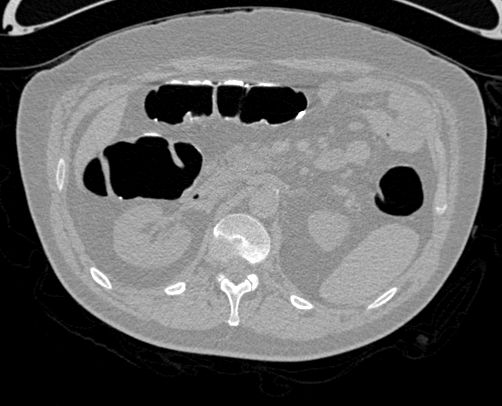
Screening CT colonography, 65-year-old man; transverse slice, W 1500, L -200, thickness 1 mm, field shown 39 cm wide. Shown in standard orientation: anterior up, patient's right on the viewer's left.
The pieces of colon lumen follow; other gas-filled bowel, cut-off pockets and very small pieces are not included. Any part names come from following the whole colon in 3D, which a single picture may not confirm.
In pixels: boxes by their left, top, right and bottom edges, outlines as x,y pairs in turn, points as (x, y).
The fluid lies against the front wall of the bowel, so the patient is prone.
Level: about 12 cm above the top of the iliac crests. 5 separate pieces of colon lumen.
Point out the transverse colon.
Transverse colon running into the right colic (hepatic) flexure, on the patient's right, (l=145, t=80, r=214, b=123), 2.7 cm wide, about 10% fluid, tagged bright, near 410 HU, up to 5 mm deep, fluid at (l=166, t=80, r=214, b=86); near the midline, (l=217, t=80, r=306, b=123), 2.8 cm wide, 10% of it is fluid, contrast-tagged, about 500 HU, fluid at (l=219, t=80, r=277, b=90).
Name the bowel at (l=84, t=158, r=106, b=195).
Ascending colon, 1.5 cm wide, no fluid.
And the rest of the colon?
Ascending colon near the right colic (hepatic) flexure, on the patient's right, (l=104, t=132, r=201, b=198), 4.3 cm wide, under 5% fluid, tagged (400 HU), up to 5 mm deep, fluid at (l=143, t=132, r=160, b=137).
Descending colon, on the patient's left, (l=376, t=167, r=422, b=215), 3.0 cm wide, filled with gas.